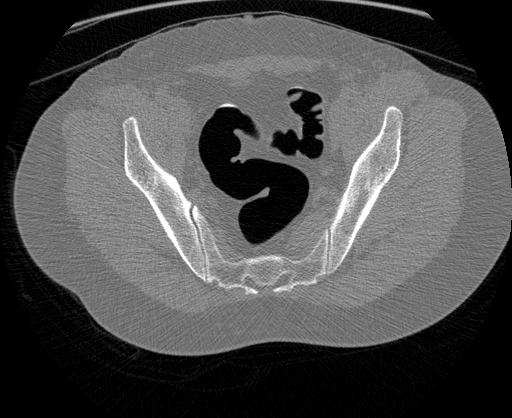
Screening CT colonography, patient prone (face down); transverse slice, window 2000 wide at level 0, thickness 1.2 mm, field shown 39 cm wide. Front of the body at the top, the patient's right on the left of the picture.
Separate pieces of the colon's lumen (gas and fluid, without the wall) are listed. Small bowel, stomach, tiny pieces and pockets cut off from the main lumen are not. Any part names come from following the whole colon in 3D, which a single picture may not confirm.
Pixels: a box is [left, top, right, bottom], an outline [x, y, x, y, ...], a point [x, y].
The slice lies about 10 cm below the top of the iliac crests. 2 separate pieces of colon lumen.
1. Loop of colon, across the midline: outline [223, 103, 236, 105, 254, 128, 252, 134, 238, 127, 232, 130, 240, 146, 238, 153, 230, 157, 231, 163, 261, 159, 285, 164, 299, 170, 308, 183, 299, 212, 261, 242, 247, 239, 240, 227, 239, 214, 245, 204, 267, 197, 270, 187, 267, 185, 246, 198, 231, 196, 213, 182, 200, 155, 203, 128]; 2.9 cm wide; a little fluid, contrast-tagged, about 540 HU, up to 5 mm deep, fluid at [219, 103, 236, 108].
2. Loop of colon, on the patient's left: outline [303, 90, 314, 93, 320, 98, 320, 101, 307, 111, 320, 111, 313, 117, 320, 120, 317, 123, 322, 127, 322, 131, 313, 136, 322, 143, 320, 154, 315, 157, 309, 157, 297, 148, 294, 153, 286, 154, 273, 145, 276, 136, 274, 134, 277, 132, 284, 135, 291, 130, 299, 142, 303, 138, 305, 122, 303, 117, 295, 112, 291, 106, 291, 103, 302, 96]; 1.5 cm wide; gas-filled, no fluid.